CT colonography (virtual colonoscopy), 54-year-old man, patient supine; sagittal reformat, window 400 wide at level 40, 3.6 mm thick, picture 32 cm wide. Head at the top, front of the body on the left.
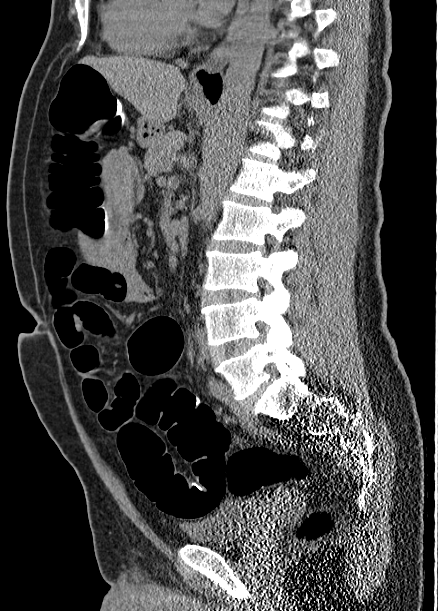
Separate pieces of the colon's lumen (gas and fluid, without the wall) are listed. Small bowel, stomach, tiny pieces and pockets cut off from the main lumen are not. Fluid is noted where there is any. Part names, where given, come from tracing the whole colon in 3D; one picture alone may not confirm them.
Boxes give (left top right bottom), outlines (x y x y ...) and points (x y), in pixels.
The plane lies 1 cm left of the midline. 6 separate pieces of colon lumen.
1. Transverse colon: (50 66 115 130); 3.6 cm wide; gas, with bright residue at its wall.
2. Transverse colon: (50 136 102 233); 2.4 cm wide.
3. Sigmoid colon: outline (162 382 174 385 169 397 179 390 194 396 193 409 196 411 200 405 209 408 214 422 228 434 222 453 223 492 211 509 194 517 159 508 157 501 136 484 139 477 132 478 118 444 118 436 126 425 145 427 162 443 157 461 168 455 171 475 181 476 189 492 194 486 205 495 209 493 200 481 201 475 193 469 193 464 207 461 209 456 203 453 191 460 185 458 168 435 179 422 160 426 165 414 162 409 153 423 138 412 139 405); 3.0 cm wide; gas, with bright residue at its wall.
4. Sigmoid colon: (129 317 182 373); 3.5 cm wide.
5. Rectosigmoid region: outline (256 449 267 451 278 459 280 457 283 461 291 461 297 470 298 465 304 471 301 474 291 472 282 478 259 484 244 493 234 491 228 473 230 461 236 454); 2.7 cm wide.
6. Rectum: (302 520 326 535); 0.7 cm wide.